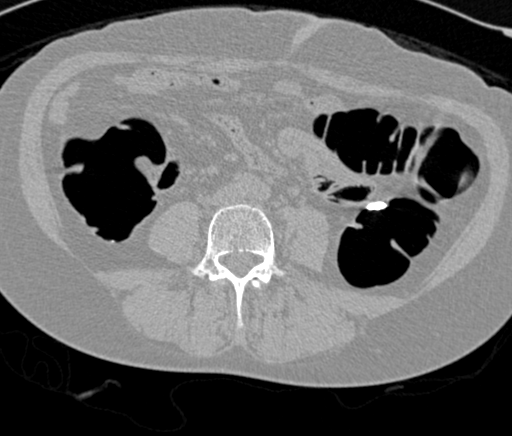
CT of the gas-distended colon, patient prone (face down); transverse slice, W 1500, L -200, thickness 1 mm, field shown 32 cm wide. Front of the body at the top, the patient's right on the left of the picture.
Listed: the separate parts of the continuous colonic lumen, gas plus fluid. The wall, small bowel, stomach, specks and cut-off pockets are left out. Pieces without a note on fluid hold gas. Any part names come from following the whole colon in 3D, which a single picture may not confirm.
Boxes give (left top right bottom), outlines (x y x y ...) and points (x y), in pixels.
Level: about 2 cm above the top of the iliac crests. 5 separate pieces of colon lumen.
Cecum near the ascending colon, on the patient's right, at outline (131 119 151 125 164 146 160 163 144 154 132 161 149 185 153 193 150 199 155 203 125 238 104 238 65 193 65 176 80 174 85 165 76 162 66 166 63 153 71 140 94 142 112 127 131 130 123 122): 4.4 cm wide. Transverse colon, on the patient's left, at (314 115 326 136): 0.6 cm wide. Transverse colon, on the patient's left, at (326 109 415 173): 3.0 cm wide. Descending colon, on the patient's left, at (338 198 437 287): 3.4 cm wide, under 5% fluid, tagged bright, near 2900 HU, up to 7 mm deep, fluid at (367 202 386 212). Transverse colon, on the patient's left, at outline (447 128 457 133 461 142 476 157 478 164 475 174 468 165 463 168 458 175 456 189 450 197 442 196 422 174 419 174 430 149 442 131): 2.4 cm wide.